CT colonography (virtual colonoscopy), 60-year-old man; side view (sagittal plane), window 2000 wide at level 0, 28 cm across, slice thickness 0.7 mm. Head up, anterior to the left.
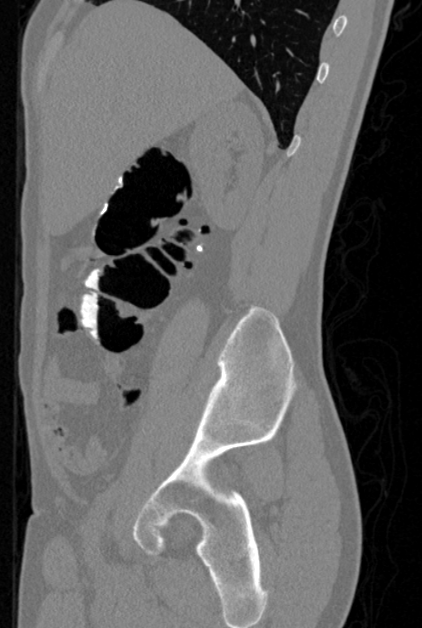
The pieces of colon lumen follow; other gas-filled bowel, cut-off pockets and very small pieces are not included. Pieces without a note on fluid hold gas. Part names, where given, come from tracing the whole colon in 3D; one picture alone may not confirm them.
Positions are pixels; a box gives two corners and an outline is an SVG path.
Patient prone (lying on the front): fluid settles along the front wall.
The plane lies 7 cm right of the midline. 5 separate pieces of colon lumen.
Cecum at outline M84 295H97L99 298L113 302L114 309L117 311L115 314L121 319L135 317L133 323L140 324L142 329L141 337L137 342L126 349L114 351L106 348L100 339H95L90 329L83 326L81 322Z: 2.2 cm wide, about 30% fluid, tagged (920 HU), up to 13 mm deep, fluid at x1=81 y1=295 x2=100 y2=339. Cecum at outline M136 254L142 256L167 279L169 288L159 303L150 308H142L107 292H90L91 289L86 286L85 281L95 268H116L114 260Z: 2.9 cm wide, about 10% fluid, contrast-tagged, about 890 HU, up to 13 mm deep, fluid at x1=85 y1=268 x2=104 y2=293. Transverse colon running into the hepatic flexure at outline M151 148L159 149L164 157L169 153L184 166L190 195L184 186L175 194V201L182 204L178 212L151 217L149 225L156 230L146 241L126 247L120 254H108L93 240L92 233L107 212L110 199L124 186L125 172H131L132 166L140 168L138 159Z: 3.4 cm wide, gas, with bright residue at its wall. Upper cecum or lowest ascending colon at x1=147 y1=248 x2=175 y2=274: 0.7 cm wide. Upper cecum or lowest ascending colon at x1=163 y1=243 x2=183 y2=260: 0.8 cm wide.